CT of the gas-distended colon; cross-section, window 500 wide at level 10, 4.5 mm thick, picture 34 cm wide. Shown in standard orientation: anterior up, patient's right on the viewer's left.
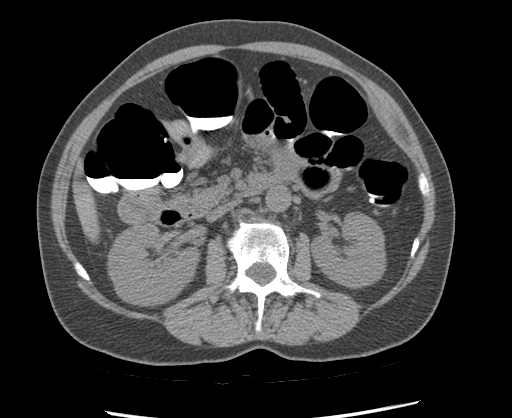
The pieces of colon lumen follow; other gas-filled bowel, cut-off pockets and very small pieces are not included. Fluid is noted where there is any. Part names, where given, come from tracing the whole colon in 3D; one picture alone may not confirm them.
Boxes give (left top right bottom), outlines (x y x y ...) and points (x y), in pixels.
Position: supine (face up), as the fluid layers on the posterior side.
Level: about 7 cm above the top of the iliac crests. The open lumen of the colon shows in 4 places.
1. Ascending colon near the hepatic flexure, on the patient's right: outline (125 105 134 105 145 116 155 119 159 127 157 139 170 145 172 161 181 171 174 186 167 187 158 181 141 188 117 187 101 192 90 184 85 168 90 154 106 176 115 176 101 146 100 134 111 121 119 129 126 127 117 116); 3.7 cm wide; 20% of it is fluid, contrast-tagged, about 1120 HU, up to 15 mm deep, fluid at (87 170 181 192).
2. Transverse colon near the hepatic flexure, on the patient's right: (167 61 236 129); 3.4 cm wide; 15% of it is fluid, tagged bright, near 1330 HU, up to 12 mm deep, fluid at (188 112 231 129).
3. Transverse colon, on the patient's left: (311 79 365 135); 3.0 cm wide; a little fluid, tagged bright, near 520 HU, up to 5 mm deep, fluid at (326 128 341 135).
4. Descending colon, on the patient's left: (367 163 398 201); 1.8 cm wide; fluid fills about 10%, tagged (280 HU), up to 7 mm deep, fluid at (369 192 380 201).